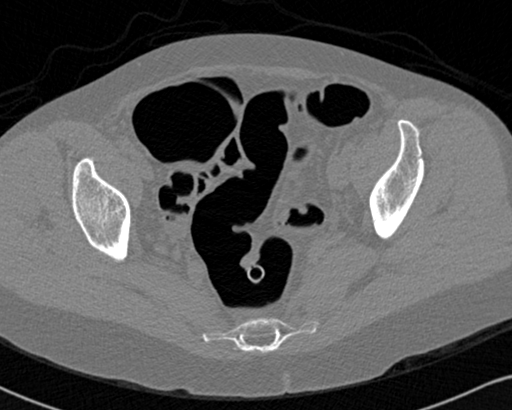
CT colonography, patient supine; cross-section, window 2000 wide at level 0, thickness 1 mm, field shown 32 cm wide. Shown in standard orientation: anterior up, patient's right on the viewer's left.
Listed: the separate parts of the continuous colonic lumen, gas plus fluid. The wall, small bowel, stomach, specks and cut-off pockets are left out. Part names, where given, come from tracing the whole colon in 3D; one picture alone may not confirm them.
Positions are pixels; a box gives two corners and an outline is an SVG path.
The slice lies about 11 cm below the iliac crests. The open lumen of the colon shows in 5 places.
Cecum, on the patient's right, at x1=133 y1=82 x2=235 y2=161: 4.6 cm wide, gas-filled, no fluid. Stretch from the rectum to the sigmoid colon, near the midline, at outline M268 92L283 95L286 121L277 125L286 142L282 167L261 212L252 221L234 223L230 228L236 234L243 232L250 237V247L238 264L251 283L256 285L265 276L258 261L261 248L269 239H281L289 246L290 265L281 293L274 300L262 305L231 306L222 300L195 247L193 215L206 195L228 179H242L245 170L256 168L244 150L240 132L247 104Z: 2.8 cm wide, filled with gas. Cecum, near the midline, at x1=204 y1=77 x2=242 y2=102: 0.8 cm wide, filled with gas. Sigmoid colon, on the patient's left, at x1=288 y1=206 x2=322 y2=225: 0.8 cm wide, no fluid. Sigmoid colon, on the patient's left, at x1=307 y1=84 x2=368 y2=125: 2.3 cm wide, filled with gas.